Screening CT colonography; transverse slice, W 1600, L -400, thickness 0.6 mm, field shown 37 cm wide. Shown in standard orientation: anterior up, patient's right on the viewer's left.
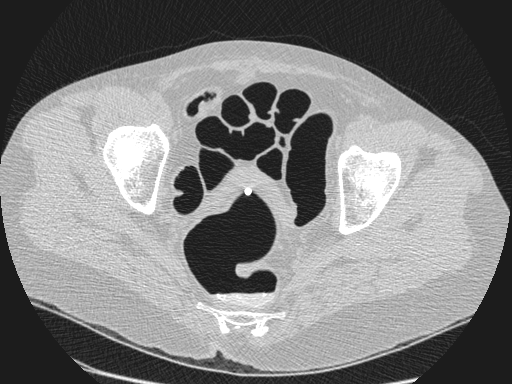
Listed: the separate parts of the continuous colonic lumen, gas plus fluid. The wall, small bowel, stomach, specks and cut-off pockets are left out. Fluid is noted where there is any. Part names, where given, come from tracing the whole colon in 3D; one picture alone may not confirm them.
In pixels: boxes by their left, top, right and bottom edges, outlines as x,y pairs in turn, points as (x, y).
Patient supine: fluid settles along the back wall.
Level: about 11 cm below the top of the iliac crests. The open lumen of the colon shows in 2 places.
Rectum near the sigmoid colon, near the midline, at (l=184, t=193, r=275, b=302): 4.0 cm wide, about 5% fluid, tagged (220 HU), up to 9 mm deep, fluid at (l=250, t=291, r=274, b=302) and (l=213, t=292, r=228, b=297). Sigmoid colon, on the patient's left, at (l=286, t=114, r=331, b=225): 2.8 cm wide.
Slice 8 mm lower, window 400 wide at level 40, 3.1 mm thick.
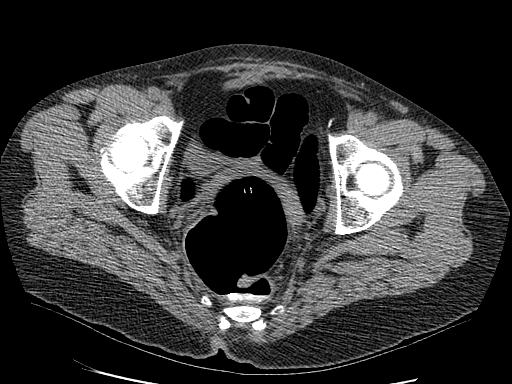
Colon lumen: 2 pieces.
Rectum near the sigmoid colon, near the midline, at outline (246,179,257,180,272,191,285,228,282,247,271,263,255,272,242,269,235,280,236,293,244,291,241,295,265,281,268,291,263,302,245,295,220,295,202,278,186,248,189,233,204,219,219,215,219,198,231,184): 5.1 cm wide, a little fluid, tagged (260 HU), fluid at (l=224, t=291, r=267, b=302). Sigmoid colon, on the patient's left, at (l=297, t=151, r=316, b=207): 1.4 cm wide.
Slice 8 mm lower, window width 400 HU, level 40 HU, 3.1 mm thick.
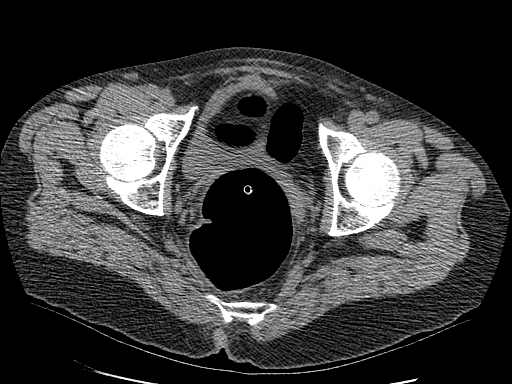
Colon lumen: one piece.
Rectum near the sigmoid colon, near the midline, at (l=191, t=170, r=290, b=289): 5.7 cm wide.